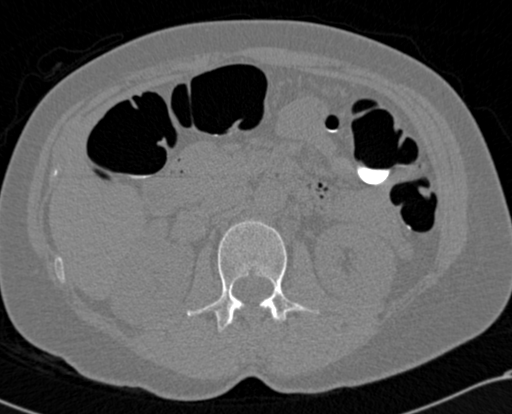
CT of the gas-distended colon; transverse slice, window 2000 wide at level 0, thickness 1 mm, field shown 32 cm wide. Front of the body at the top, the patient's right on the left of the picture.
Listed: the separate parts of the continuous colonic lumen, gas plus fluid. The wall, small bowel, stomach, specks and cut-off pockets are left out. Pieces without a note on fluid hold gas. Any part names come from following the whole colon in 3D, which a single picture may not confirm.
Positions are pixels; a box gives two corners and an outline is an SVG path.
The fluid lies against the back wall of the bowel, so the patient is supine (face up).
The slice lies about 8 cm above the top of the iliac crests. The open lumen of the colon shows in 6 places.
1. Ascending colon near the right colic (hepatic) flexure, on the patient's right: x1=87 y1=92 x2=175 y2=173; 3.9 cm wide.
2. Transverse colon near the right colic (hepatic) flexure, near the midline: x1=172 y1=65 x2=266 y2=133; 3.5 cm wide.
3. Transverse colon, on the patient's left: x1=326 y1=116 x2=337 y2=128; 0.7 cm wide.
4. Transverse colon, on the patient's left: outline M377 109L390 115L395 133L401 131L397 148L408 138L415 143L417 151L415 158L408 163L397 161L389 166L388 175L381 183L371 184L360 177V167H366L367 164L355 156L352 123Z; 2.6 cm wide; 15% of it is fluid, tagged (1940 HU), up to 12 mm deep, fluid at x1=360 y1=166 x2=389 y2=184.
5. Transverse colon, on the patient's left: x1=353 y1=100 x2=375 y2=111; 0.6 cm wide.
6. Descending colon, on the patient's left: outline M418 180L426 181L428 184L427 186L418 185L416 187L418 193L426 200L433 194L436 200L433 221L426 230L413 229L404 220L401 213L404 203L401 201L395 204L391 199V191L396 185L412 183Z; 1.9 cm wide.
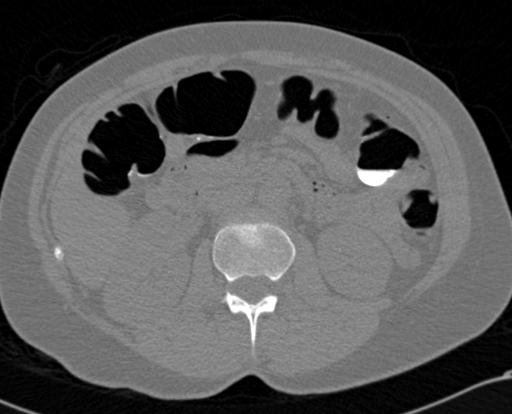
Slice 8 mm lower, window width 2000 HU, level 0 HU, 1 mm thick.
The open lumen of the colon shows in 6 places.
1. Ascending colon, on the patient's right: outline M130 104L141 108L155 126L164 155L151 172H140L133 162L126 173L128 185L125 188L112 194L99 193L86 181L85 175L97 181L101 179L85 168L83 153L89 151L106 158L89 136L100 120H110L106 116L109 112L122 117L119 108Z; 3.0 cm wide; gas, with bright residue at its wall.
2. Transverse colon near the right colic (hepatic) flexure, on the patient's right: x1=156 y1=71 x2=254 y2=135; 3.6 cm wide.
3. Transverse colon, on the patient's left: outline M292 77H302L310 83L311 89L308 98L311 101H314L320 92L325 90L329 92L332 98L330 109L337 122L335 134L328 137L317 133L316 124L320 114L318 108L313 111L310 118L303 121L298 118V109L295 106L285 115H279V110L286 100L284 83Z; 1.6 cm wide.
4. Transverse colon, on the patient's left: outline M388 129H394L406 135L416 144L418 153L416 156L409 153L392 176L383 184L373 186L365 183L358 176L361 145Z; 2.6 cm wide; 25% of it is fluid, tagged bright, near 1550 HU, up to 13 mm deep, fluid at x1=357 y1=166 x2=397 y2=186.
5. Transverse colon, on the patient's left: x1=364 y1=119 x2=385 y2=134; 0.6 cm wide.
6. Descending colon, on the patient's left: x1=404 y1=191 x2=436 y2=226; 1.7 cm wide.
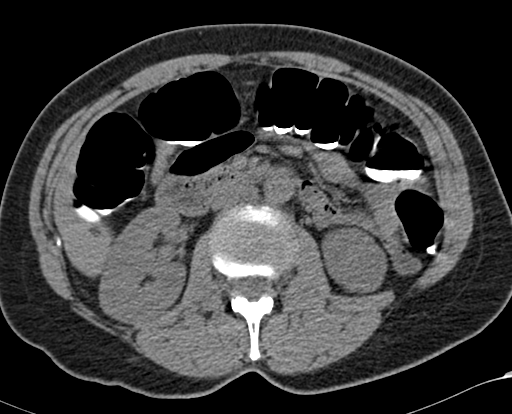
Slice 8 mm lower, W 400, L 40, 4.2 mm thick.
6 separate pieces of colon lumen.
1. Ascending colon, on the patient's right: x1=76 y1=114 x2=149 y2=216; 3.3 cm wide; about 5% fluid, tagged (490 HU), up to 9 mm deep, fluid at x1=78 y1=203 x2=112 y2=216.
2. Transverse colon, on the patient's right: x1=141 y1=73 x2=235 y2=145; 3.5 cm wide; under 5% fluid, contrast-tagged, about 1100 HU, up to 4 mm deep, fluid at x1=174 y1=140 x2=198 y2=145.
3. Transverse colon, on the patient's left: outline M280 70L314 75L315 91L324 80L339 83L346 91L342 106L346 109L356 98L366 112L365 119L346 141L342 140L343 132L339 129L335 137L337 145L330 148L315 144L312 123L305 133L292 130L279 133L264 128L260 120L261 96L273 89L274 75Z; 3.2 cm wide; about 5% fluid, contrast-tagged, about 730 HU, fluid at x1=264 y1=122 x2=308 y2=133 and x1=315 y1=141 x2=337 y2=148.
4. Transverse colon, on the patient's left: x1=353 y1=134 x2=366 y2=157; 0.7 cm wide.
5. Transverse colon, on the patient's left: outline M399 139L413 146L412 161L414 163L420 159L421 166L419 167L418 175L412 178L395 176L387 181L369 176L367 172L369 163L374 168H377L378 165L375 158L384 154L391 147V143Z; 1.9 cm wide; about 40% fluid, tagged bright, near 830 HU, up to 11 mm deep, fluid at x1=367 y1=165 x2=420 y2=181.
6. Descending colon, on the patient's left: outline M406 192H416L429 199L431 201L429 203L430 212L434 216L437 215L438 210L440 213L441 222L439 227L429 242L423 246L413 242L396 207L397 200Z; 1.9 cm wide.